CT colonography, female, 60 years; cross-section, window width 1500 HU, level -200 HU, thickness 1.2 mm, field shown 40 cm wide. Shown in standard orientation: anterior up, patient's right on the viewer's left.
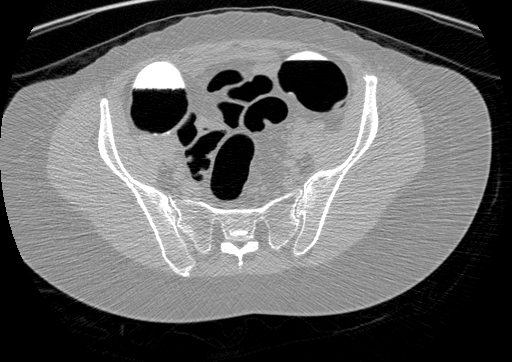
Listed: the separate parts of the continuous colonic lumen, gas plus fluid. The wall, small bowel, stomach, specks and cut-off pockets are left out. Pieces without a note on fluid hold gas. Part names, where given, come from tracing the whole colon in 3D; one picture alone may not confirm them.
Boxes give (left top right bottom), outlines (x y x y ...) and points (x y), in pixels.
Position: prone, as the fluid layers on the front side.
Height: about 7 cm below the top of the iliac crests. The open lumen of the colon shows in 4 places.
Cecum, on the patient's right, at (131 62 187 132): 4.1 cm wide, 40% of it is fluid, tagged (920 HU), up to 23 mm deep, fluid at (133 62 184 91). Sigmoid colon, near the midline, at (211 135 253 199): 2.7 cm wide. Sigmoid colon, near the midline, at outline (268 97 274 97 281 100 286 106 286 115 278 122 272 122 268 118 263 117 261 120 263 127 260 130 252 131 244 122 245 115 250 106): 1.8 cm wide. Sigmoid colon, on the patient's left, at (278 52 346 111): 3.9 cm wide, fluid fills about 10%, tagged (740 HU), up to 8 mm deep, fluid at (286 52 327 61).
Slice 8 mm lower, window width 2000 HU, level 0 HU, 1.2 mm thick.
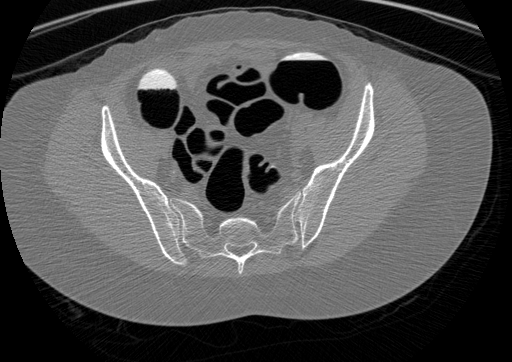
Colon lumen: 5 pieces.
Cecum, on the patient's right, at (138 68 178 127): 2.9 cm wide, 35% of it is fluid, tagged (730 HU), up to 19 mm deep, fluid at (138 68 176 91). Sigmoid colon near the rectum, near the midline, at (206 149 243 211): 2.8 cm wide. Sigmoid colon, near the midline, at (235 99 282 135): 2.1 cm wide. Sigmoid colon, near the midline, at outline (254 155 259 155 262 157 262 159 257 163 257 167 261 167 265 163 268 163 264 168 263 172 266 174 271 169 274 169 276 172 275 174 278 178 275 181 268 183 264 187 264 191 258 191 252 188 249 182 251 176 250 175 252 173 250 168 250 158): 1.4 cm wide. Sigmoid colon, on the patient's left, at (270 53 340 109): 3.2 cm wide, about 10% fluid, tagged bright, near 780 HU, up to 7 mm deep, fluid at (282 53 327 61).
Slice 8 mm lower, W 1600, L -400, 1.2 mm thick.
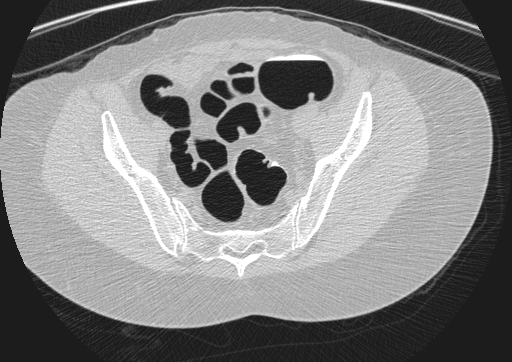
Colon lumen: 4 pieces.
Upper rectum or lowest sigmoid colon, near the midline, at (202 172 243 221): 2.9 cm wide. Sigmoid colon, near the midline, at outline (243 103 250 103 255 107 258 121 260 123 259 126 254 132 248 133 241 125 238 125 236 127 237 138 228 141 219 134 217 125 231 109): 1.8 cm wide. Sigmoid colon, near the midline, at outline (246 150 253 150 262 154 264 157 260 161 263 164 268 161 266 164 268 169 271 167 281 168 286 176 283 185 278 189 270 203 261 204 251 198 248 194 247 185 236 173 238 159): 2.6 cm wide, gas, with bright residue at its wall. Sigmoid colon, on the patient's left, at (259 55 332 108): 3.9 cm wide, fluid fills about 10%, contrast-tagged, about 730 HU, up to 5 mm deep, fluid at (269 55 321 61).